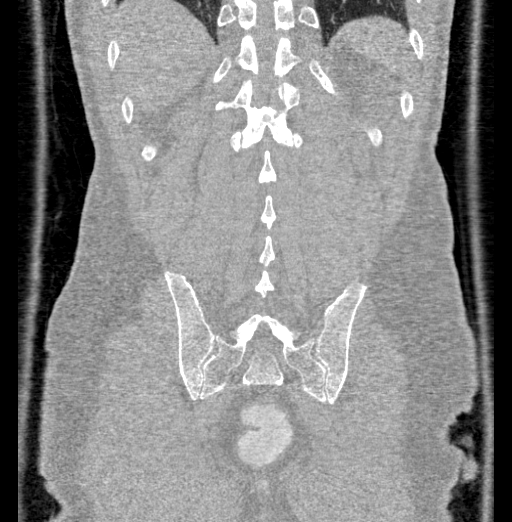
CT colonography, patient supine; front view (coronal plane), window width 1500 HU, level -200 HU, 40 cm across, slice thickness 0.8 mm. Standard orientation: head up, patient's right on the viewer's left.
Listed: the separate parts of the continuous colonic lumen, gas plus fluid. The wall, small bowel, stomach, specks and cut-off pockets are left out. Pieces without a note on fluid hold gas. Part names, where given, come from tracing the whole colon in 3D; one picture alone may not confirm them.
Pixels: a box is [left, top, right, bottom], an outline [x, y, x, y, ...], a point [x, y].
Colon lumen: one piece.
1. Rectum, near the midline: [234, 404, 292, 467]; 2.8 cm wide; fluid-filled, almost no gas, tagged bright, near 260 HU.